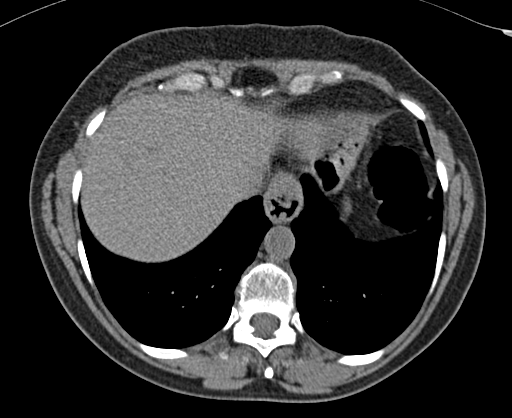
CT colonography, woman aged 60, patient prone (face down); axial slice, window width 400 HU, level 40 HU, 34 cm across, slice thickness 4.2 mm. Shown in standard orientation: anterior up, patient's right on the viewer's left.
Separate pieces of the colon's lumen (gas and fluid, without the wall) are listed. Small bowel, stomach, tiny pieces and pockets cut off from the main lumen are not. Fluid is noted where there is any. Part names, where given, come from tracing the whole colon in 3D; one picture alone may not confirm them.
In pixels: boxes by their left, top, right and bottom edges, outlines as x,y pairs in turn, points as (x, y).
Height: about 20 cm above the iliac crests. One piece of colon lumen.
Colon, on the patient's left, at (l=372, t=149, r=430, b=227): 3.0 cm wide.